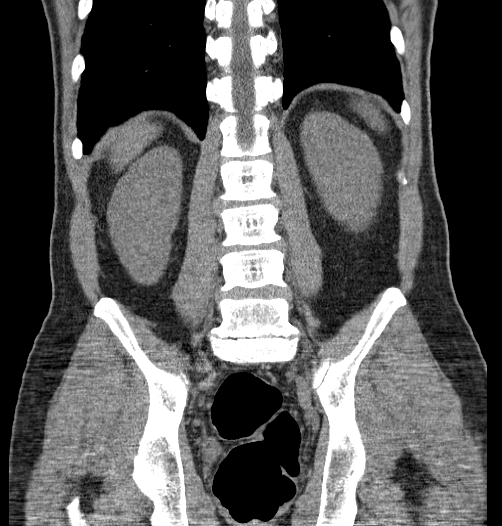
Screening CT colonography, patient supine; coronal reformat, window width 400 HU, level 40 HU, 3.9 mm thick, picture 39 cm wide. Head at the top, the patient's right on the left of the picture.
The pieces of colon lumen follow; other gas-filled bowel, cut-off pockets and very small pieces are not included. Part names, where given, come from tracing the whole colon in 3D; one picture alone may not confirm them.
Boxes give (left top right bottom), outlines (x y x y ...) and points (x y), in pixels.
Colon lumen: 2 pieces.
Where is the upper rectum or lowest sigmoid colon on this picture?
Near the midline, (212 375 280 437), 4.1 cm wide, gas-filled, no fluid.
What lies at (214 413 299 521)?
Rectum, 4.9 cm wide, no fluid.